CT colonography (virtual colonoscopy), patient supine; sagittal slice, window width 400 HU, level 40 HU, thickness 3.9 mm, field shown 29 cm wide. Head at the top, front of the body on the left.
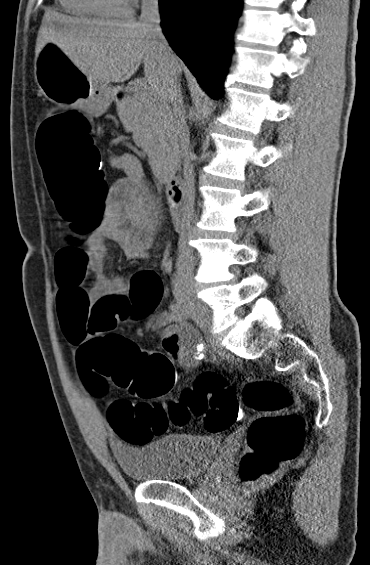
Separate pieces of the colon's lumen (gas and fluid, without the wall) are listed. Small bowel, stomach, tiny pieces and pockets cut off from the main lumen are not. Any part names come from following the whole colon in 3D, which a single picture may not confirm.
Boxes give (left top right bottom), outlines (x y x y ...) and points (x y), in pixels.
The plane lies 2 cm right of the midline. 8 separate pieces of colon lumen.
1. Transverse colon: (36 113 105 231); 4.2 cm wide; gas only.
2. Sigmoid colon: outline (111 335 133 343 144 356 138 370 130 377 126 386 117 384 112 374 106 375 95 366 89 367 88 372 99 377 104 383 104 390 96 393 85 384 81 376 77 361 78 350 91 340); 3.0 cm wide; filled with gas.
3. Sigmoid colon: (108 401 166 443); 1.8 cm wide; filled with gas.
4. Sigmoid colon: (137 354 173 396); 2.5 cm wide; gas only.
5. Sigmoid colon: (171 402 187 423); 1.3 cm wide; filled with gas.
6. Sigmoid colon: outline (205 374 222 378 226 383 217 390 220 392 232 388 237 404 235 419 225 427 214 431 206 426 208 414 211 411 223 411 218 404 211 404 214 393 210 390 204 393 205 404 199 413 195 413 184 400 184 395 187 392 193 392 198 379); 1.4 cm wide; gas, with bright residue at its wall.
7. Rectum: outline (291 417 300 421 303 431 300 447 296 453 289 458 268 457 266 459 274 466 255 476 244 477 241 471 244 459 248 455 259 454 249 443 252 426 262 419); 3.1 cm wide; gas only.
8. Upper rectum or lowest sigmoid colon: (246 384 287 408); 2.0 cm wide; gas only.